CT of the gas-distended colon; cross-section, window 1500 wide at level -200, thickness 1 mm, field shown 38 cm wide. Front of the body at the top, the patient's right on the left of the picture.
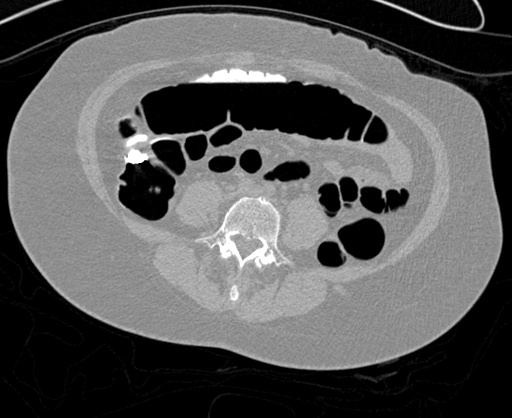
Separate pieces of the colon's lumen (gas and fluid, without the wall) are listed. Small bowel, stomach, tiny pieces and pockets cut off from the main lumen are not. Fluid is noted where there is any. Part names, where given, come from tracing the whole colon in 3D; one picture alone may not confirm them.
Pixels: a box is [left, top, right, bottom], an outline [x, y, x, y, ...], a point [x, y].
Patient prone: fluid settles along the anterior wall.
Height: about 1 cm above the iliac crests. The open lumen of the colon shows in 7 places.
| Part | Side | Place | Width | Content |
| --- | --- | --- | --- | --- |
| cecum-ascending junction | on the patient's right | outline [132, 149, 146, 155, 146, 160, 154, 168, 163, 169, 174, 180, 173, 193, 167, 199, 166, 211, 159, 218, 146, 218, 127, 207, 119, 198, 120, 186, 127, 185, 120, 176, 126, 170, 126, 159] | 3.3 cm | 10% of it is fluid, tagged (3060 HU), up to 12 mm deep, fluid at [126, 149, 146, 164] |
| cecum | on the patient's right | [120, 122, 134, 136] | 0.8 cm | gas-filled; some tagged residue lies along the wall |
| transverse colon | across the midline | [141, 69, 371, 140] | 4.1 cm | about 10% fluid, contrast-tagged, about 700 HU, up to 11 mm deep, fluid at [190, 69, 289, 83] |
| cecum near the ascending colon | on the patient's right | outline [162, 137, 167, 137, 168, 141, 174, 141, 178, 143, 184, 160, 184, 168, 180, 173, 176, 173, 173, 169, 171, 169, 164, 161, 158, 157, 152, 148, 152, 143, 150, 141] | 1.6 cm | gas, with bright residue at its wall |
| sigmoid colon | on the patient's left | [265, 162, 308, 180] | 1.3 cm | gas |
| descending colon near the sigmoid colon | on the patient's left | [338, 219, 383, 259] | 2.8 cm | gas |
| transverse colon | on the patient's left | [364, 116, 386, 142] | 1.4 cm | gas |
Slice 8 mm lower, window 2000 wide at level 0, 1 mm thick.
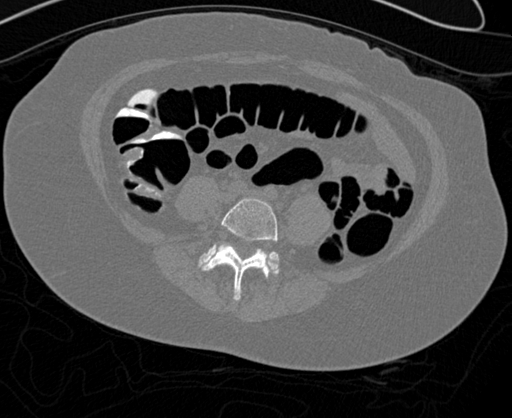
The open lumen of the colon shows in 8 places.
| Part | Side | Place | Width | Content |
| --- | --- | --- | --- | --- |
| cecum | on the patient's right | [113, 108, 148, 143] | 2.1 cm | fluid fills about 25%, tagged bright, near 1090 HU, up to 10 mm deep, fluid at [117, 108, 148, 120] |
| cecum near the ascending colon | on the patient's right | outline [162, 132, 170, 132, 179, 137, 186, 149, 189, 165, 187, 171, 176, 183, 169, 181, 156, 165, 154, 174, 161, 189, 130, 169, 144, 156, 145, 149, 142, 146, 135, 145, 123, 152, 120, 149, 136, 139, 147, 139] | 2.7 cm | 10% of it is fluid, tagged (1020 HU), fluid at [132, 132, 179, 144] |
| cecum-ascending junction | on the patient's right | outline [129, 194, 158, 201, 160, 205, 154, 211, 147, 210, 142, 208, 139, 204, 133, 202] | 0.9 cm | gas |
| transverse colon | on the patient's right | [157, 86, 226, 129] | 2.5 cm | gas |
| transverse colon | on the patient's left | outline [257, 79, 341, 104, 354, 112, 350, 128, 337, 136, 340, 118, 329, 137, 320, 137, 308, 126, 301, 129, 303, 113, 296, 128, 284, 131, 280, 129, 283, 109, 276, 126, 266, 127, 258, 124, 259, 104, 255, 108, 253, 124, 250, 124, 242, 107, 238, 112, 230, 110, 230, 89, 233, 85, 256, 85] | 2.6 cm | a little fluid, up to 4 mm deep, fluid at [256, 79, 271, 84] |
| sigmoid colon | on the patient's left | outline [297, 148, 309, 150, 318, 157, 322, 167, 319, 174, 311, 178, 304, 177, 289, 184, 269, 182, 259, 185, 253, 181, 253, 176, 264, 166] | 2.2 cm | gas |
| descending colon near the sigmoid colon | on the patient's left | [347, 214, 391, 255] | 2.7 cm | gas |
| transverse colon | on the patient's left | [355, 116, 365, 131] | 0.6 cm | gas |
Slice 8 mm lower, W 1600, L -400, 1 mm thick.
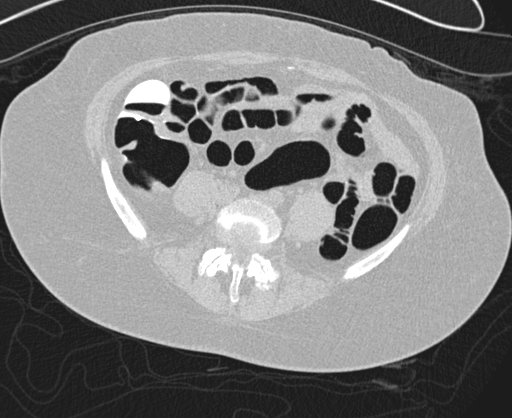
6 separate pieces of colon lumen.
| Part | Side | Place | Width | Content |
| --- | --- | --- | --- | --- |
| cecum near the ascending colon | on the patient's right | outline [122, 112, 143, 117, 144, 121, 152, 125, 157, 137, 185, 147, 188, 162, 171, 185, 147, 175, 144, 170, 142, 173, 148, 188, 131, 183, 126, 178, 123, 168, 133, 161, 123, 152, 134, 150, 138, 140, 132, 139, 117, 146, 115, 132] | 3.0 cm | 5% of it is fluid, tagged (800 HU), up to 7 mm deep, fluid at [119, 112, 143, 120] |
| cecum | on the patient's right | [125, 80, 169, 114] | 2.4 cm | about 75% fluid, tagged (770 HU), up to 19 mm deep, fluid at [125, 80, 169, 105] |
| cecum | on the patient's right | [166, 122, 183, 131] | 0.6 cm | gas |
| transverse colon | on the patient's right | outline [173, 100, 183, 105, 190, 105, 194, 108, 193, 115, 186, 122, 178, 115, 172, 112, 171, 108] | 1.1 cm | gas |
| sigmoid colon | on the patient's left | outline [310, 141, 321, 145, 328, 153, 329, 165, 323, 174, 265, 189, 247, 185, 247, 173, 275, 150, 290, 143] | 2.8 cm | gas |
| descending colon near the sigmoid colon | on the patient's left | [352, 205, 396, 248] | 2.5 cm | gas |